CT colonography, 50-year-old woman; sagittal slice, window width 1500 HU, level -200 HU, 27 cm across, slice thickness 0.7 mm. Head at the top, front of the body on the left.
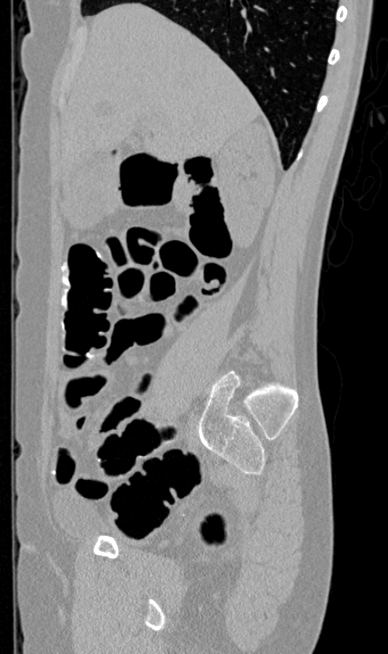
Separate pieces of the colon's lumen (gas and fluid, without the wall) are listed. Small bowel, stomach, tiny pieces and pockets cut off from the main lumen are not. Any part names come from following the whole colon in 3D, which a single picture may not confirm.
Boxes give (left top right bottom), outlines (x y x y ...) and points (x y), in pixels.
Position: prone, as the fluid layers on the anterior side.
The plane lies 5 cm right of the midline. 4 separate pieces of colon lumen.
1. Transverse colon: (61 245 112 366); 2.8 cm wide; 5% of it is fluid, contrast-tagged, about 480 HU, up to 7 mm deep, fluid at (61 262 70 307).
2. Sigmoid colon: outline (134 420 150 423 160 437 162 432 168 429 173 431 169 438 161 437 159 444 151 451 143 455 137 454 133 464 125 472 107 473 101 465 107 460 102 460 98 455 99 449 111 434 116 434 120 438 127 425); 2.4 cm wide; filled with gas.
3. Sigmoid colon: outline (174 449 184 456 194 456 200 475 198 484 182 497 170 486 168 491 173 502 162 500 168 513 158 526 140 538 127 535 116 523 119 514 111 505 114 492 124 483 130 486 129 479 136 472 144 477 147 474 143 468 145 462 152 458 162 461 164 454); 3.2 cm wide; gas-filled, no fluid.
4. Rectum near the sigmoid colon: (201 515 223 542); 1.5 cm wide; gas-filled, no fluid.